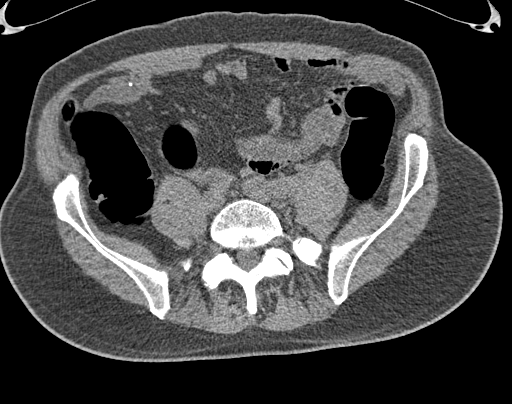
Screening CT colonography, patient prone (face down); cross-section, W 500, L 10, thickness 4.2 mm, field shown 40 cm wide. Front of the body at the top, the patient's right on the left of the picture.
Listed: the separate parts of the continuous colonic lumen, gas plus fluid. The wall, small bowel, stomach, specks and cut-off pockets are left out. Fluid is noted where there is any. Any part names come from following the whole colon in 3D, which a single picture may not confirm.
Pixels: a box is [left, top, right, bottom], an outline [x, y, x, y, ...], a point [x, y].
Height: about 3 cm below the top of the iliac crests. The open lumen of the colon shows in 3 places.
| Part | Side | Place | Width |
| --- | --- | --- | --- |
| cecum-ascending junction | on the patient's right | outline [90, 113, 114, 118, 129, 134, 149, 171, 144, 180, 152, 183, 150, 205, 128, 219, 114, 220, 102, 209, 102, 203, 109, 199, 102, 191, 95, 198, 92, 196, 91, 168, 73, 128, 76, 120] | 4.2 cm |
| sigmoid colon | on the patient's right | [164, 130, 194, 166] | 2.2 cm |
| sigmoid colon near the descending colon | on the patient's left | [342, 87, 392, 195] | 3.0 cm |
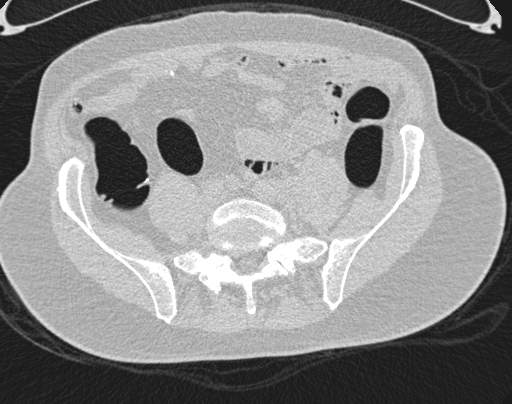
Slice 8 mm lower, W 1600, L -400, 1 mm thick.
4 separate pieces of colon lumen.
| Part | Side | Place | Width |
| --- | --- | --- | --- |
| cecum-ascending junction | on the patient's right | outline [100, 117, 115, 122, 128, 136, 129, 144, 136, 147, 145, 159, 147, 175, 135, 188, 148, 186, 148, 191, 141, 203, 133, 207, 114, 204, 112, 197, 105, 200, 107, 195, 97, 191, 99, 169, 96, 148, 86, 131, 86, 124] | 3.6 cm |
| sigmoid colon | on the patient's right | [157, 118, 202, 174] | 3.0 cm |
| sigmoid-descending junction | on the patient's left | [345, 126, 381, 186] | 2.7 cm |
| sigmoid colon | on the patient's left | [346, 87, 388, 121] | 2.3 cm |
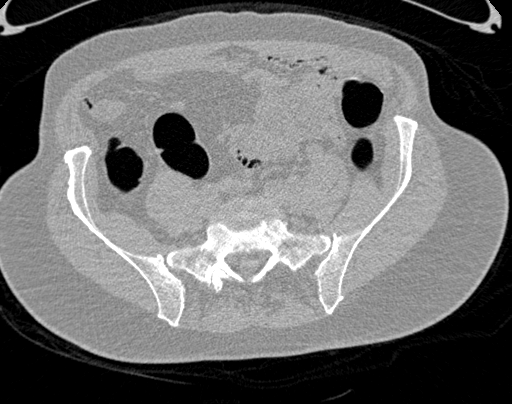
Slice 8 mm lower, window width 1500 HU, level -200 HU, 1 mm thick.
4 separate pieces of colon lumen.
| Part | Side | Place | Width |
| --- | --- | --- | --- |
| cecum-ascending junction | on the patient's right | [106, 139, 142, 190] | 2.6 cm |
| sigmoid colon | on the patient's right | outline [169, 113, 177, 114, 187, 121, 194, 134, 191, 143, 198, 145, 205, 152, 207, 170, 203, 175, 194, 178, 175, 169, 161, 155, 165, 149, 156, 145, 154, 126, 161, 116] | 2.9 cm |
| sigmoid colon | on the patient's left | [342, 77, 382, 126] | 3.0 cm |
| sigmoid-descending junction | on the patient's left | [352, 139, 371, 167] | 1.5 cm |